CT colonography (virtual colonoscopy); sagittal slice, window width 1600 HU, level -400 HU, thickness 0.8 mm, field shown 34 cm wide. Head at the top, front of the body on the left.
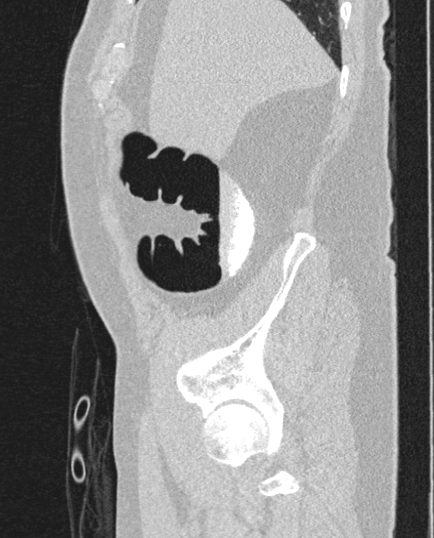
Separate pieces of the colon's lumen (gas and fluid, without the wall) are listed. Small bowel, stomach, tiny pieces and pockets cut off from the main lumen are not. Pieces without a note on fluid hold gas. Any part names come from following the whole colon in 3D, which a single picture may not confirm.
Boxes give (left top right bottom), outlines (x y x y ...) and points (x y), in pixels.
Position: supine, as the fluid layers on the posterior side.
The plane lies 11 cm right of the midline. The open lumen of the colon shows in one place.
| Part | Place | Width | Content |
| --- | --- | --- | --- |
| hepatic flexure running into the ascending colon | outline (134 132 155 143 156 149 147 159 155 159 166 148 176 148 183 153 182 161 200 155 237 183 252 211 253 234 244 260 228 281 197 290 170 290 159 286 141 269 138 246 144 237 149 238 151 258 155 239 161 235 170 239 183 255 183 239 199 246 199 236 207 235 201 225 213 218 209 212 184 208 182 194 172 203 164 201 160 187 153 200 131 192 129 182 124 182 120 173 123 140) | 3.7 cm | fluid fills about 25%, contrast-tagged, about 710 HU, up to 29 mm deep, fluid at (217 169 253 282) |